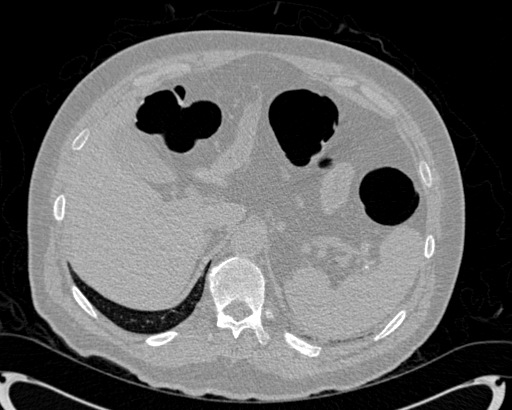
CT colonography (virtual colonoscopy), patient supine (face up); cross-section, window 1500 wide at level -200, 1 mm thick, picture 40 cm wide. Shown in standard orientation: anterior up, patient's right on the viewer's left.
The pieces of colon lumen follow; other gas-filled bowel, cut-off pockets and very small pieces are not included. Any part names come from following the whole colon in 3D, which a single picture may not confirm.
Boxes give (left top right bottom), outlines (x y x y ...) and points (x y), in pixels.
Level: about 16 cm above the iliac crests. The open lumen of the colon shows in 3 places.
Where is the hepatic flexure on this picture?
On the patient's right, outline (166 90 172 93 181 109 200 101 216 105 220 111 220 123 215 131 207 137 196 138 187 150 176 151 168 146 162 132 149 133 140 129 136 124 137 113 145 103 145 98), 2.9 cm wide, filled with gas.
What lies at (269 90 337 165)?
Transverse colon, 4.5 cm wide, gas-filled, no fluid.
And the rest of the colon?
Descending colon near the left colic (splenic) flexure, on the patient's left, (360 167 418 224), 4.0 cm wide, gas-filled, no fluid.